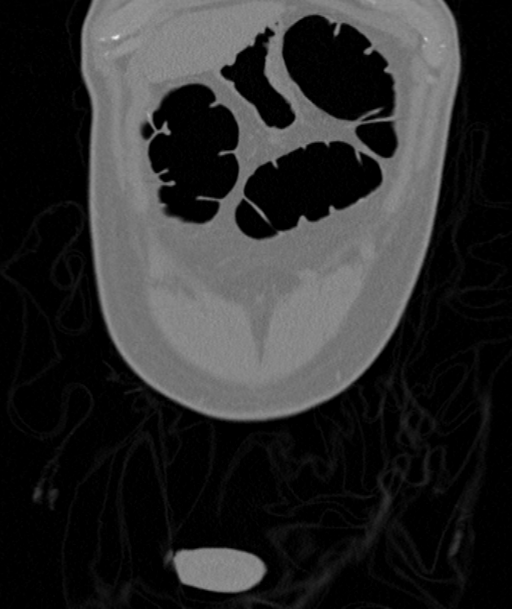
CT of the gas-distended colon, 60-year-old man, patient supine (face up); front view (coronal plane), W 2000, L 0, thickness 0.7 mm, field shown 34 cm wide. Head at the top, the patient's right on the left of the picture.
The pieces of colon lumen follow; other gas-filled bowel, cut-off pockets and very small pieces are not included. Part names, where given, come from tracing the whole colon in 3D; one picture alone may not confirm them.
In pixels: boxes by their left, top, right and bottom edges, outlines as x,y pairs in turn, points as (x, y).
Colon lumen: 4 pieces.
Transverse colon running into the hepatic flexure, on the patient's right, at (l=149, t=85, r=237, b=222): 3.6 cm wide, gas-filled, no fluid. Transverse colon, on the patient's left, at outline (334,141,349,144,360,164,360,153,375,161,381,178,377,186,347,206,337,209,330,204,327,215,317,219,300,215,295,225,269,236,250,236,239,227,236,211,243,199,271,224,264,211,244,192,248,179,259,167,271,163,277,169,281,156,300,147,305,150,312,143,329,147): 4.2 cm wide, no fluid. Transverse colon, on the patient's left, at (l=283, t=15, r=393, b=119): 4.7 cm wide, gas only. Transverse colon, on the patient's left, at (l=356, t=121, r=395, b=157): 1.9 cm wide, gas-filled, no fluid.